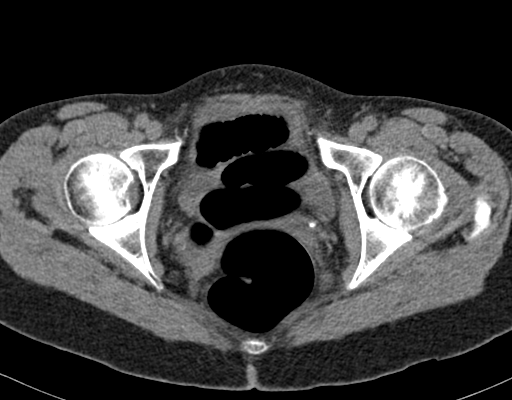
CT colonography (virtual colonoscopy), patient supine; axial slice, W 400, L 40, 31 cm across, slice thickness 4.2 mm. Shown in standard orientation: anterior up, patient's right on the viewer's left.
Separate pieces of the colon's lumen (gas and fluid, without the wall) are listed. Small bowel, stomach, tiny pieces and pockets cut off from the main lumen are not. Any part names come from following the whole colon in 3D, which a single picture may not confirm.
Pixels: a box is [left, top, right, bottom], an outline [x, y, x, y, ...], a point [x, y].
Height: about 14 cm below the top of the iliac crests. Colon lumen: one piece.
Colonic loop, near the midline, at [210, 234, 311, 329]: 3.5 cm wide, filled with gas.